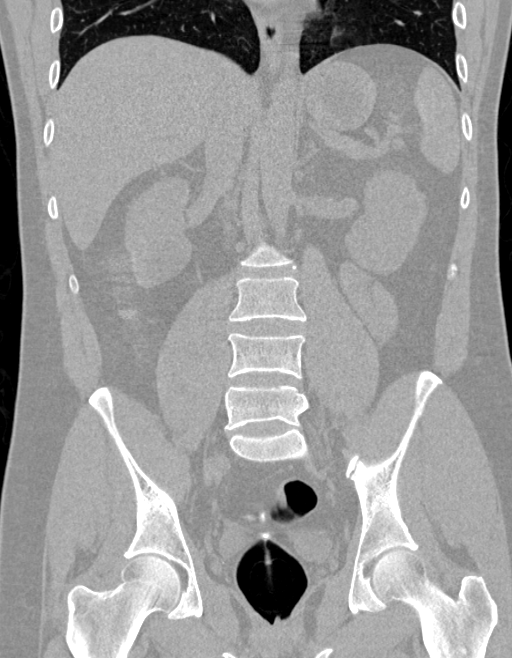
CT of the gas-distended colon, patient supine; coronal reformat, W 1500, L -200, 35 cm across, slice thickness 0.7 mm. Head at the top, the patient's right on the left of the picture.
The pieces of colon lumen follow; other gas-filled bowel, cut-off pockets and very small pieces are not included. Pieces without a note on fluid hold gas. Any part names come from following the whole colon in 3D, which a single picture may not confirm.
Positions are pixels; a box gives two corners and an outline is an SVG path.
2 separate pieces of colon lumen.
| Part | Side | Place | Width |
| --- | --- | --- | --- |
| rectum | near the midline | outline M267 542L292 557L300 565L306 579L305 588L289 614L284 618L276 614L272 623L255 610L237 580L244 555L254 546L262 544V562L268 582H271V564L275 559L271 558Z | 2.5 cm |
| sigmoid colon | on the patient's left | x1=285 y1=481 x2=316 y2=515 | 1.9 cm |